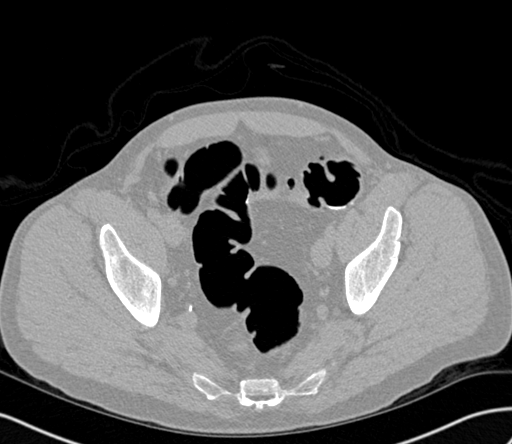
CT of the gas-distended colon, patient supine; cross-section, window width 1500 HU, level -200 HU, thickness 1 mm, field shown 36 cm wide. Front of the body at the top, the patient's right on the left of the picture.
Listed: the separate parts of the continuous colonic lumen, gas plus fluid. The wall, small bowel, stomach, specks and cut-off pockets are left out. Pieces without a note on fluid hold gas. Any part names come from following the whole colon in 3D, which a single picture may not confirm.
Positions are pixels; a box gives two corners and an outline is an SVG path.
Level: about 10 cm below the top of the iliac crests. 4 separate pieces of colon lumen.
Cecum, on the patient's right, at x1=165 y1=160 x2=176 y2=175: 0.7 cm wide. Cecum, on the patient's right, at outline M224 141L238 148L239 163L216 183L204 188L191 211L183 212L180 205L174 209L171 207L168 196L174 187L185 184L184 168L188 159L198 150Z: 2.6 cm wide. Sigmoid colon near the rectum, near the midline, at outline M247 164L258 173L257 189L249 186L244 200L250 237L243 243L230 237L227 242L233 247L229 253L243 250L252 258L253 264L243 274L245 280L258 267H275L294 280L302 295L296 307V332L266 351H261L253 340L257 331L247 327L249 306L240 311L236 302L217 306L207 298L199 274L203 264L196 260L193 246L194 227L205 211L218 210L234 221H241L236 211L219 204L217 199L226 194L223 188L239 172L249 184Z: 3.7 cm wide. Sigmoid colon, on the patient's left, at x1=304 y1=161 x2=359 y2=206: 1.7 cm wide, gas, with bright residue at its wall.